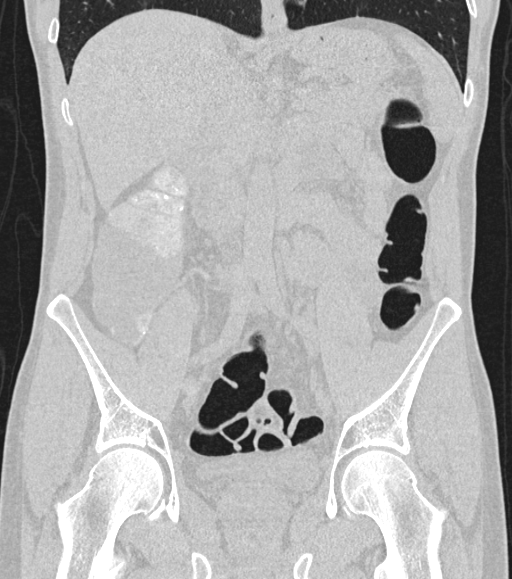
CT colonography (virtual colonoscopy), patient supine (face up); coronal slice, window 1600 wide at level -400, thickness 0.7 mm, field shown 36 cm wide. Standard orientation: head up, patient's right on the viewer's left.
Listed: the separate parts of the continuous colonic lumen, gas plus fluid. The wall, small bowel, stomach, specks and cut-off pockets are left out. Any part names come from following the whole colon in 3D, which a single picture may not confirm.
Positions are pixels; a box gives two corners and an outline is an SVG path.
The open lumen of the colon shows in 7 places.
| Part | Side | Place | Width | Content |
| --- | --- | --- | --- | --- |
| stretch from the ascending colon to the cecum | on the patient's right | x1=92 y1=173 x2=191 y2=346 | 6.2 cm | filled with fluid, not tagged, about 80 HU |
| sigmoid colon | near the midline | outline M256 346L263 351L267 365L265 372L261 370L258 373L264 383L261 395L246 410L236 412L216 427H204L199 414L214 382L221 379L233 389L239 386L236 381L223 374L224 366L242 353H251Z | 2.2 cm | no fluid |
| sigmoid colon | near the midline | outline M282 390L286 391L291 399L288 406V414H293L287 425L286 434L283 430L284 420L270 404L268 399L270 392Z | 1.4 cm | gas-filled, no fluid |
| sigmoid colon | on the patient's left | outline M312 416L318 417L322 422L321 431H318L316 435L298 441L296 444L293 445L291 438L294 435V432L297 428L299 421L302 419H308Z | 1.4 cm | filled with gas |
| descending colon | on the patient's left | x1=378 y1=196 x2=425 y2=282 | 2.6 cm | gas-filled, no fluid |
| junction of the sigmoid and descending colon | on the patient's left | x1=381 y1=288 x2=419 y2=328 | 2.2 cm | filled with gas |
| descending colon near the left colic (splenic) flexure | on the patient's left | x1=382 y1=101 x2=435 y2=182 | 3.4 cm | a trace of fluid |